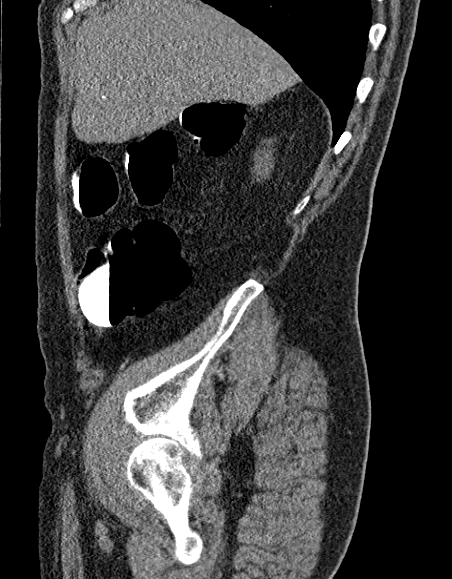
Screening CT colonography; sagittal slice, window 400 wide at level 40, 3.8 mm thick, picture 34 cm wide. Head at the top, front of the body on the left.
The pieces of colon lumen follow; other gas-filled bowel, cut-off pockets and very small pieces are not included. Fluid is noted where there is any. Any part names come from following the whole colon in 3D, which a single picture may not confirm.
Boxes give (left top right bottom), outlines (x y x y ...) and points (x y), in pixels.
Position: prone (lying on the front), as the fluid layers on the anterior side.
The plane lies 11 cm right of the midline. Colon lumen: 4 pieces.
Colon at (73 159 116 215): 3.2 cm wide, 15% of it is fluid, tagged bright, near 550 HU, up to 8 mm deep, fluid at (73 166 83 210). Colon at outline (145 222 160 223 172 231 178 244 178 258 190 273 189 281 166 298 155 292 158 303 149 311 139 313 139 305 133 303 115 323 91 322 80 305 80 286 92 272 111 262 116 250 106 245 113 243 119 231 127 230 129 242 135 246 136 228): 4.2 cm wide, fluid fills about 20%, tagged (800 HU), up to 25 mm deep, fluid at (79 263 111 325). Colon at (129 131 175 203): 3.0 cm wide, gas, with bright residue at its wall. Colon at (183 104 243 155): 2.9 cm wide, gas-filled; some tagged residue lies along the wall.